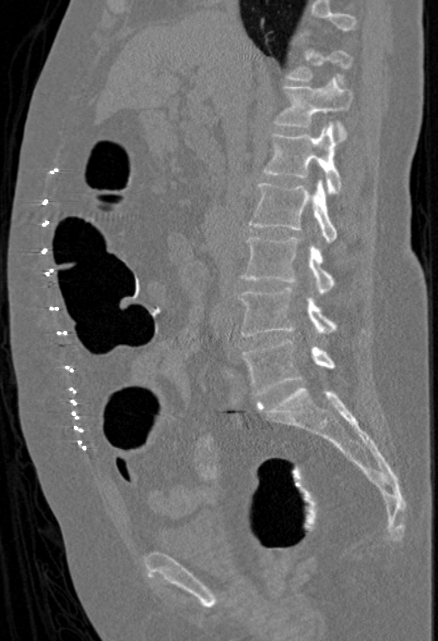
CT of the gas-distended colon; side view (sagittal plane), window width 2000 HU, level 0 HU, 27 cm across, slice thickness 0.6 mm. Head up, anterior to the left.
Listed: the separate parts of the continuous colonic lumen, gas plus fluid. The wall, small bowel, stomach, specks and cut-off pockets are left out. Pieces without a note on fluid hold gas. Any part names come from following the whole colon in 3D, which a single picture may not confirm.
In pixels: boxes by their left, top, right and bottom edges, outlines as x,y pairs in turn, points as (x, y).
Patient supine: fluid settles along the back wall.
The plane lies 1 cm right of the midline. 4 separate pieces of colon lumen.
| Part | Place | Width | Content |
| --- | --- | --- | --- |
| loop of colon | outline (67,218,81,219,93,226,104,241,105,251,123,262,132,274,133,293,121,297,118,307,121,311,131,305,145,308,157,328,147,342,137,346,118,343,97,353,79,338,77,322,67,309,58,277,58,271,71,269,77,262,58,264,53,250,57,226) | 3.6 cm | gas-filled; some tagged residue lies along the wall |
| loop of colon | (l=86, t=142, r=128, b=188) | 2.5 cm | gas |
| loop of colon | (l=104, t=388, r=158, b=448) | 3.0 cm | gas |
| loop of colon | (l=251, t=459, r=315, b=547) | 3.8 cm | fluid fills about 15%, contrast-tagged, about 500 HU, fluid at (l=290, t=466, r=315, b=533) |